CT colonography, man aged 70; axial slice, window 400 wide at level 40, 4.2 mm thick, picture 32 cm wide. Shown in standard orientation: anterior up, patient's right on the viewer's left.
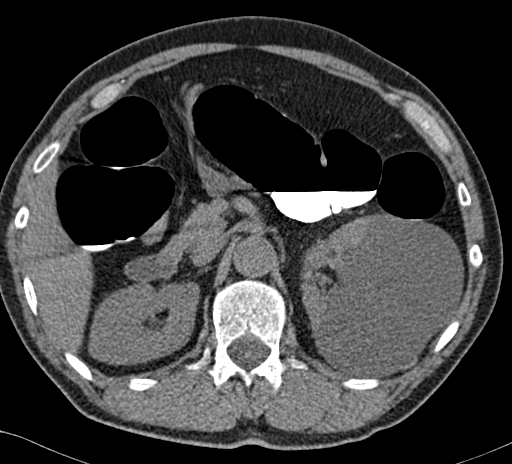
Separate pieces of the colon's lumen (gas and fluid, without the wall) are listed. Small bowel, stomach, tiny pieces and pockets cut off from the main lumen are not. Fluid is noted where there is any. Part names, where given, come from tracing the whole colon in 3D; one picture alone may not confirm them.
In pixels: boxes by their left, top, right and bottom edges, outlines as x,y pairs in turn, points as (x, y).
Patient supine (face up): fluid settles along the posterior wall.
Level: about 12 cm above the iliac crests. 4 separate pieces of colon lumen.
1. Colon, on the patient's right: (l=58, t=166, r=171, b=250); 4.0 cm wide; a little fluid, contrast-tagged, about 510 HU, up to 6 mm deep, fluid at (l=80, t=242, r=111, b=250).
2. Colon, on the patient's right: (l=82, t=98, r=165, b=165); 3.8 cm wide.
3. Colon, near the midline: outline (223,87,248,93,253,103,264,103,300,128,310,137,312,146,317,147,317,163,323,174,329,165,323,143,329,145,338,138,351,137,371,149,380,163,373,194,359,204,343,206,338,212,313,221,285,214,270,190,261,189,239,174,198,134,198,102,207,93); 4.5 cm wide; about 15% fluid, contrast-tagged, about 850 HU, up to 21 mm deep, fluid at (l=271, t=189, r=374, b=221).
4. Colon, on the patient's left: (l=380, t=154, r=443, b=217); 3.6 cm wide.